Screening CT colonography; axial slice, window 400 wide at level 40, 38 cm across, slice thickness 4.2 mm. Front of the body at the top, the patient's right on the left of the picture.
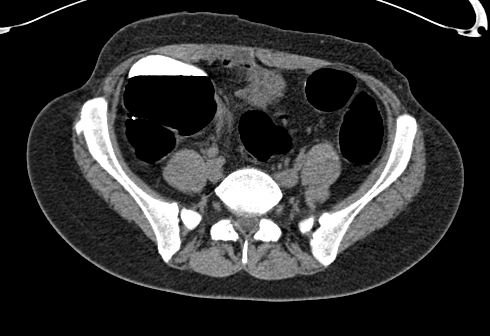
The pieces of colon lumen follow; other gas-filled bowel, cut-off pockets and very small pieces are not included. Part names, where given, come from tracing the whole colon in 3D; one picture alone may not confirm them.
Boxes give (left top right bottom), outlines (x y x y ...) and points (x y), in pixels.
The fluid lies against the front wall of the bowel, so the patient is prone (face down).
Height: about 3 cm below the top of the iliac crests. The open lumen of the colon shows in 5 places.
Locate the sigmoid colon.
Near the midline, outline (250 113 259 113 265 116 275 130 285 136 287 140 286 146 275 148 264 159 250 151 242 139 240 130 244 116), 2.6 cm wide, filled with gas; on the patient's left, (306 70 354 110), 3.1 cm wide, gas-filled, no fluid.
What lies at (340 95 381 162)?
Junction of the sigmoid and descending colon, 3.1 cm wide, no fluid.
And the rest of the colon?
Cecum, on the patient's right, (125 56 213 134), 4.9 cm wide, about 25% fluid, tagged (640 HU), up to 17 mm deep, fluid at (129 56 206 77).
Stretch from the ascending colon to the cecum, on the patient's right, (127 121 172 159), 2.4 cm wide, gas only.